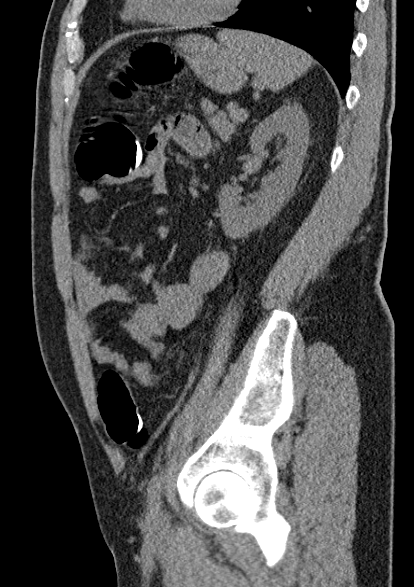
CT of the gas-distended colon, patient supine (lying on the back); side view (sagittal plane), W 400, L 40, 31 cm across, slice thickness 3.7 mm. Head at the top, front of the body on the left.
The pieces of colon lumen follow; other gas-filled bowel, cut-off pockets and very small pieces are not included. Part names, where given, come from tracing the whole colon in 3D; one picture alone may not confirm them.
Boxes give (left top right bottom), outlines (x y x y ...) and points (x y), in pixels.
The plane lies 7 cm left of the midline. 4 separate pieces of colon lumen.
1. Transverse colon: (77 124 141 179); 2.9 cm wide; 5% of it is fluid, contrast-tagged, about 1010 HU, up to 6 mm deep, fluid at (134 143 141 166).
2. Sigmoid colon: (99 373 137 442); 2.4 cm wide; gas, with bright residue at its wall.
3. Sigmoid colon: (131 431 144 446); 0.6 cm wide; gas-filled, no fluid.
4. Left colic (splenic) flexure: (132 45 172 81); 2.5 cm wide; gas-filled, no fluid.